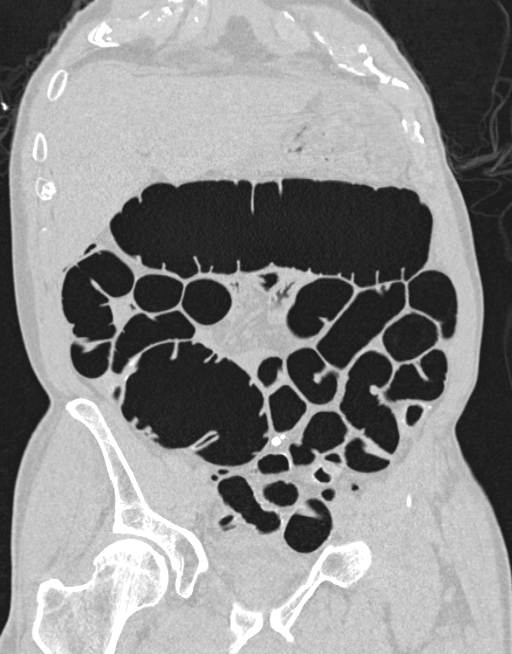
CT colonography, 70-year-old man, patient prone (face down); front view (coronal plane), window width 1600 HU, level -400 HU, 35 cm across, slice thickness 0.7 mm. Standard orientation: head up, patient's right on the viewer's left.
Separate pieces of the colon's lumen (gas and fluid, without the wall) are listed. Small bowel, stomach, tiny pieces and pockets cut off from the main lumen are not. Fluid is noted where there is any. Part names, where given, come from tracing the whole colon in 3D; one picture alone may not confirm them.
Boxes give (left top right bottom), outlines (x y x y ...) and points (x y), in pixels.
Colon lumen: 4 pieces.
1. Transverse colon near the right colic (hepatic) flexure, across the midline: (111 179 431 286); 6.2 cm wide.
2. Cecum, on the patient's right: (122 342 267 465); 5.6 cm wide.
3. Sigmoid colon, on the patient's left: outline (310 500 319 501 324 505 330 517 330 528 324 540 315 549 298 551 287 542 284 536 285 531 293 515 322 518 322 515 311 506); 2.4 cm wide.
4. Junction of the sigmoid and descending colon, on the patient's left: (407 406 421 424); 0.9 cm wide.